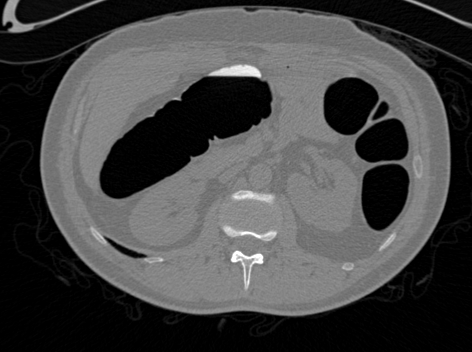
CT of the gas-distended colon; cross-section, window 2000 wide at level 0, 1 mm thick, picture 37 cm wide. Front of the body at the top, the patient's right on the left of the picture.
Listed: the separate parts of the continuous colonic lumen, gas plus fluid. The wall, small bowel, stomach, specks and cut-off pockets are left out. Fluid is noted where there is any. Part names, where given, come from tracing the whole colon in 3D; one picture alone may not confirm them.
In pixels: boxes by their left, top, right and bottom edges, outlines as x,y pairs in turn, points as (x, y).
The fluid lies against the front wall of the bowel, so the patient is prone (face down).
Level: about 10 cm above the iliac crests. Colon lumen: 5 pieces.
Colon, on the patient's right, at outline (234,65,250,65,260,72,271,98,266,117,236,134,214,134,207,139,208,146,203,152,190,155,173,173,129,195,113,197,102,189,101,171,118,140,167,103,181,101,182,94,209,73): 5.2 cm wide, about 5% fluid, tagged (770 HU), up to 13 mm deep, fluid at (l=208, t=65, r=263, b=81). Colon, on the patient's left, at (l=324, t=78, r=377, b=134): 3.6 cm wide. Colon, on the patient's left, at (l=356, t=119, r=407, b=161): 3.0 cm wide. Colon, on the patient's left, at (l=362, t=165, r=408, b=229): 3.5 cm wide. Colon, on the patient's left, at (l=373, t=102, r=387, b=118): 0.7 cm wide.